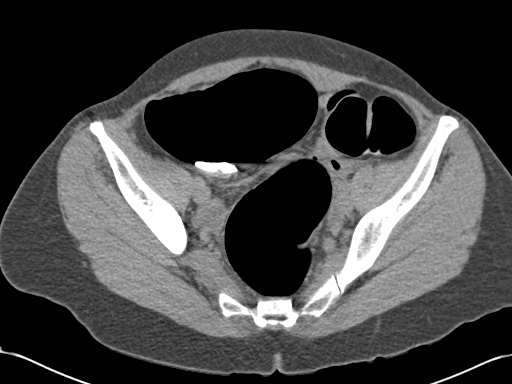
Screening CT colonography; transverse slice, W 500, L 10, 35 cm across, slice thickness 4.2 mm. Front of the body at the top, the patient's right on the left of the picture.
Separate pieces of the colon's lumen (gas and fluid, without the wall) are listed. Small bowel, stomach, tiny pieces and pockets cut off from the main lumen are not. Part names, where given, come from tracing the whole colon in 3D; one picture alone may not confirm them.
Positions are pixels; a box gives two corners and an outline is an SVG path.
Patient supine: fluid settles along the posterior wall.
Height: about 9 cm below the top of the iliac crests. 4 separate pieces of colon lumen.
Cecum near the ascending colon, on the patient's right, at x1=145 y1=70 x2=316 y2=171: 5.9 cm wide, 5% of it is fluid, tagged (810 HU), up to 8 mm deep, fluid at x1=190 y1=160 x2=252 y2=171. Rectosigmoid region, near the midline, at x1=226 y1=162 x2=329 y2=294: 4.7 cm wide, gas-filled, no fluid. Sigmoid colon, on the patient's left, at x1=326 y1=98 x2=365 y2=154: 2.6 cm wide, gas only. Sigmoid colon, on the patient's left, at x1=371 y1=98 x2=413 y2=152: 2.7 cm wide, gas only.